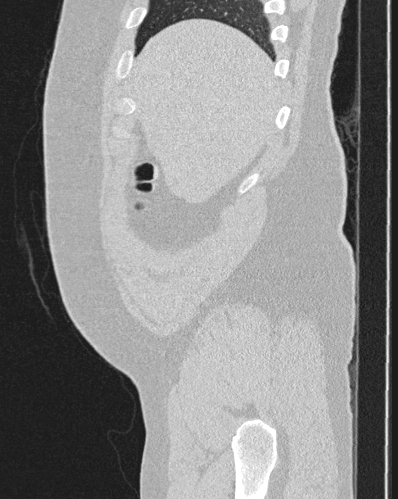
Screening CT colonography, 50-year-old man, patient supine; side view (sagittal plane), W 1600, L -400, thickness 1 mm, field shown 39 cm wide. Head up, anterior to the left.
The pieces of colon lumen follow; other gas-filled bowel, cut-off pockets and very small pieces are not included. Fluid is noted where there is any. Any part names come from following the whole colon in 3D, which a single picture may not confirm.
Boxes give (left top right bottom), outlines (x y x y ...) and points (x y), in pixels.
The plane lies 13 cm right of the midline. 2 separate pieces of colon lumen.
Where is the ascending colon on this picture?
(136 163 158 179), 1.4 cm wide, 25% of it is fluid, near 170 HU, up to 7 mm deep, fluid at (152 165 158 178); ascending colon near the cecum, (137 183 154 190), 0.7 cm wide.